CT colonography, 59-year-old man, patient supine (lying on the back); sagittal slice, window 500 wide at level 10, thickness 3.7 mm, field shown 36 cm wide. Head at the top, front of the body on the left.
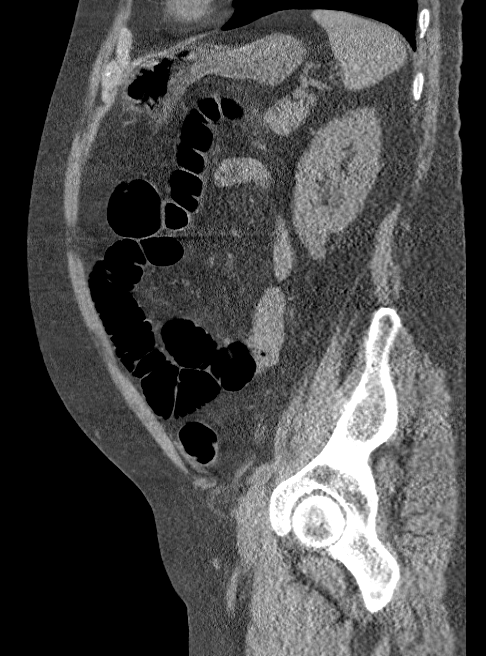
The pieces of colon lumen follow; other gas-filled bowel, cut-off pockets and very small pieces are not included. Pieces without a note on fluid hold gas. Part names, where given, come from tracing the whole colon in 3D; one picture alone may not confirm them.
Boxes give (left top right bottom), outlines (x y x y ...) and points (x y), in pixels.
The plane lies 8 cm left of the midline. 7 separate pieces of colon lumen.
| Part | Place | Width |
| --- | --- | --- |
| loop of colon | (109 181 157 236) | 2.9 cm |
| loop of colon | (167 204 185 227) | 1.3 cm |
| loop of colon | (173 172 199 209) | 1.4 cm |
| loop of colon | (180 423 214 461) | 2.0 cm |
| loop of colon | outline (184 147 201 158 201 160 199 161 199 168 198 167 197 169 195 166 193 170 190 169 187 165 186 167 185 166 184 162 181 161 183 156 181 153 181 149) | 1.1 cm |
| loop of colon | (184 118 209 149) | 1.6 cm |
| loop of colon | (201 102 218 118) | 0.9 cm |